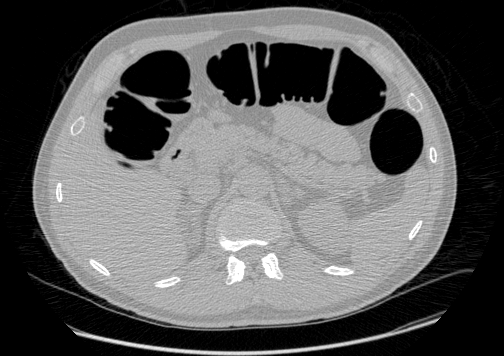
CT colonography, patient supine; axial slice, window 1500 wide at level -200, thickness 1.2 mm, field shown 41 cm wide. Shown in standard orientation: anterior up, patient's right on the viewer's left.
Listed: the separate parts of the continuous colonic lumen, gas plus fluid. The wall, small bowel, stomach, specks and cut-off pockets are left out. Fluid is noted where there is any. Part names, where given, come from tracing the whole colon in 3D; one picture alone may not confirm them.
In pixels: boxes by their left, top, right and bottom edges, outlines as x,y pairs in turn, points as (x, y).
The slice lies about 14 cm above the top of the iliac crests. The open lumen of the colon shows in 6 places.
1. Colon, on the patient's right: (l=104, t=92, r=170, b=159); 3.9 cm wide.
2. Colon, on the patient's right: (l=121, t=51, r=190, b=112); 3.9 cm wide.
3. Colon, near the midline: (l=207, t=43, r=254, b=105); 3.0 cm wide.
4. Colon, on the patient's left: (l=256, t=42, r=332, b=105); 4.1 cm wide.
5. Colon, on the patient's left: (l=327, t=48, r=385, b=124); 3.8 cm wide.
6. Colon, on the patient's left: (l=370, t=109, r=422, b=173); 4.2 cm wide.
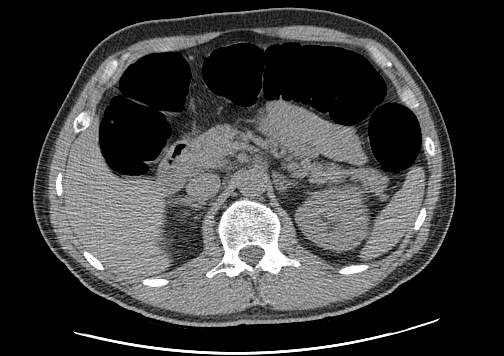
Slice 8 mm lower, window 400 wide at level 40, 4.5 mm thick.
The open lumen of the colon shows in 5 places.
1. Colon, on the patient's right: (l=100, t=98, r=169, b=173); 3.7 cm wide.
2. Colon, on the patient's right: (l=121, t=54, r=189, b=107); 3.7 cm wide.
3. Colon, near the midline: (l=204, t=44, r=259, b=104); 3.6 cm wide.
4. Colon, on the patient's left: (l=264, t=44, r=384, b=123); 4.1 cm wide.
5. Colon, on the patient's left: (l=369, t=105, r=419, b=166); 4.1 cm wide.
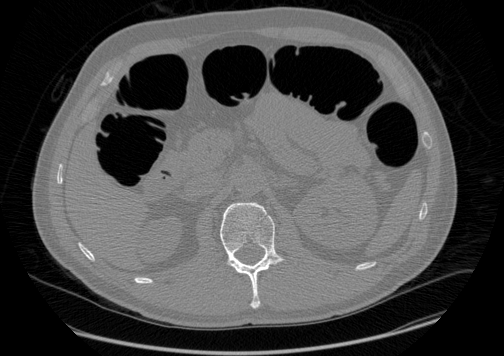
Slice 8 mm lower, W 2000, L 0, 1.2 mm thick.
5 separate pieces of colon lumen.
1. Colon, on the patient's right: (l=96, t=114, r=165, b=185); 4.2 cm wide.
2. Colon, on the patient's right: (l=117, t=55, r=187, b=109); 4.2 cm wide.
3. Colon, near the midline: (l=203, t=46, r=265, b=105); 3.9 cm wide.
4. Colon, on the patient's left: (l=269, t=46, r=381, b=119); 4.5 cm wide.
5. Colon, on the patient's left: (l=367, t=103, r=417, b=166); 3.7 cm wide.